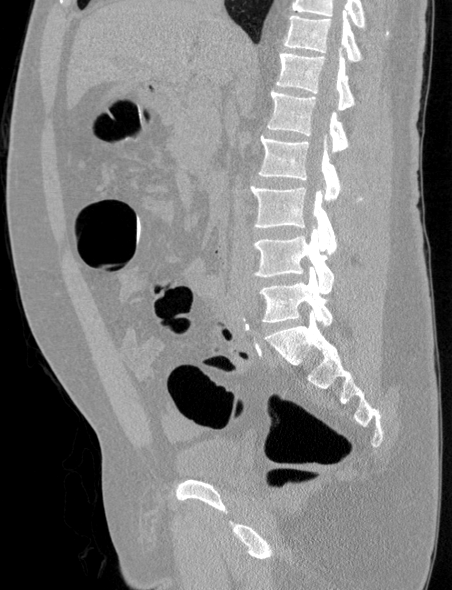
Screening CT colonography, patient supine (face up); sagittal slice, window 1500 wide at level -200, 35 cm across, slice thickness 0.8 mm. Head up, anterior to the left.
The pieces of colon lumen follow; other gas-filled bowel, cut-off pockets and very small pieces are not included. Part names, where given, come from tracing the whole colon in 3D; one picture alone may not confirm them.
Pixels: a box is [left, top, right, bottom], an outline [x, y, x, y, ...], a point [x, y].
The plane lies 1 cm right of the midline. Colon lumen: 6 pieces.
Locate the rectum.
Outline [273, 396, 281, 402, 298, 406, 345, 438, 350, 445, 348, 453, 331, 463, 314, 460, 279, 462, 270, 458, 265, 450, 267, 438, 270, 429, 277, 425, 274, 424, 280, 423, 276, 412, 272, 415, 276, 418, 274, 422, 271, 415, 271, 412, 274, 413, 270, 405], 3.8 cm wide, gas only; outline [279, 469, 296, 470, 298, 472, 300, 471, 310, 473, 313, 476, 301, 480, 299, 480, 298, 478, 292, 480, 291, 478, 282, 484, 271, 484, 268, 478, 269, 472, 271, 473, 272, 471, 277, 471], 1.1 cm wide, gas-filled, no fluid.
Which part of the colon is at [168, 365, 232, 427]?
Sigmoid colon, 3.3 cm wide, gas only.
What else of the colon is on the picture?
Transverse colon, [77, 200, 135, 266], 4.3 cm wide, gas, with bright residue at its wall.
Transverse colon running into the hepatic flexure, [95, 102, 139, 140], 1.8 cm wide, gas-filled, no fluid.
Sigmoid colon, outline [183, 286, 190, 291, 191, 301, 188, 311, 179, 312, 172, 316, 173, 319, 185, 319, 188, 323, 186, 328, 177, 332, 170, 324, 165, 324, 165, 319, 156, 313, 155, 303, 161, 299, 168, 290], 1.9 cm wide, gas-filled, no fluid.